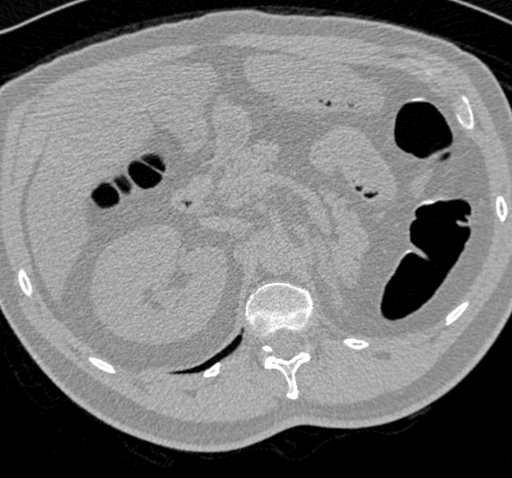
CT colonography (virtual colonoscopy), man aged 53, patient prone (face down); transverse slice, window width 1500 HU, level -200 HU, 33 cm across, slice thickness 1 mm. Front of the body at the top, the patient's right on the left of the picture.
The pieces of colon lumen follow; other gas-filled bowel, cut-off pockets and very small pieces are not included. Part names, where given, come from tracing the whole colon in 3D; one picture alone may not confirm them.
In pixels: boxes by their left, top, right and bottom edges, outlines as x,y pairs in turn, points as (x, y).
Height: about 13 cm above the iliac crests. 5 separate pieces of colon lumen.
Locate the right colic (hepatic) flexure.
On the patient's right, (l=92, t=184, r=117, b=206), 1.3 cm wide, gas only; on the patient's right, (l=129, t=162, r=160, b=187), 1.3 cm wide, no fluid; on the patient's right, (l=145, t=156, r=163, b=170), 0.5 cm wide, no fluid.
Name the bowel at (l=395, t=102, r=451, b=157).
Splenic flexure running into the transverse colon, 3.2 cm wide, gas only.
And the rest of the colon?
Descending colon near the splenic flexure, on the patient's left, outline (455,200,469,206,469,213,463,215,466,220,454,221,469,229,456,260,417,308,397,318,384,316,385,290,402,260,410,253,429,259,411,241,410,228,417,219,417,209), 2.8 cm wide, gas, with bright residue at its wall.